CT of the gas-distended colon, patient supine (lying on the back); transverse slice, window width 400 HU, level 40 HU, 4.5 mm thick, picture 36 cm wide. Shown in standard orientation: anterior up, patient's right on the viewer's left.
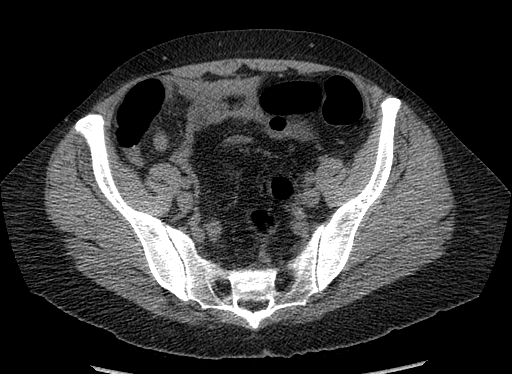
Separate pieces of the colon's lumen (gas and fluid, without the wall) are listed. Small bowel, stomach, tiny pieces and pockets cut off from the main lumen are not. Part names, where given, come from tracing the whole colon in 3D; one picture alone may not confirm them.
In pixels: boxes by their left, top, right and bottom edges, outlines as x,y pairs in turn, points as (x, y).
The slice lies about 7 cm below the iliac crests. 3 separate pieces of colon lumen.
1. Sigmoid colon, on the patient's left: (l=263, t=83, r=317, b=112); 1.9 cm wide; no fluid.
2. Sigmoid colon, near the midline: (l=274, t=184, r=288, b=195); 0.7 cm wide; filled with gas.
3. Sigmoid-descending junction, on the patient's left: (l=324, t=77, r=361, b=122); 2.4 cm wide; gas-filled, no fluid.